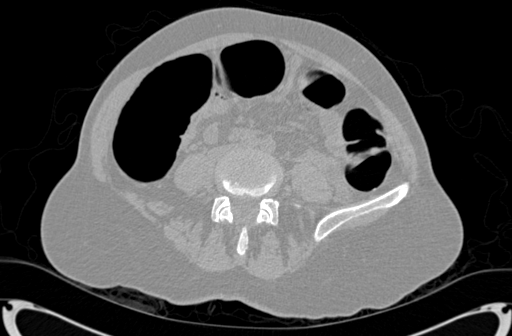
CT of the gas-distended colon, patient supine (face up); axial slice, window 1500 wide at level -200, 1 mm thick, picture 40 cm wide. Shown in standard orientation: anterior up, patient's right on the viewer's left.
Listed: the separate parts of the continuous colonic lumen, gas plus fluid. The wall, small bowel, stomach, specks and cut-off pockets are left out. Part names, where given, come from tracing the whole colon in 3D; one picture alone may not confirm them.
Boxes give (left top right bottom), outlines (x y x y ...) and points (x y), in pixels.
Level: about 1 cm below the top of the iliac crests. 5 separate pieces of colon lumen.
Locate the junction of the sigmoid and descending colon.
On the patient's left, (343 109 384 151), 2.2 cm wide, gas only; on the patient's left, outline (385 151 390 156 390 163 378 185 368 190 361 190 354 187 348 181 346 177 347 170 351 171 367 158), 2.1 cm wide, gas only.
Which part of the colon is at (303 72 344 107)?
Transverse colon, 2.4 cm wide, filled with gas.
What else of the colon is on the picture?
Ascending colon near the cecum, on the patient's right, outline (194 54 210 60 209 94 178 135 174 159 165 173 149 181 133 178 119 165 113 149 121 112 144 78 157 67), 5.0 cm wide, no fluid.
Transverse colon, near the midline, (221 40 284 97), 4.2 cm wide, no fluid.